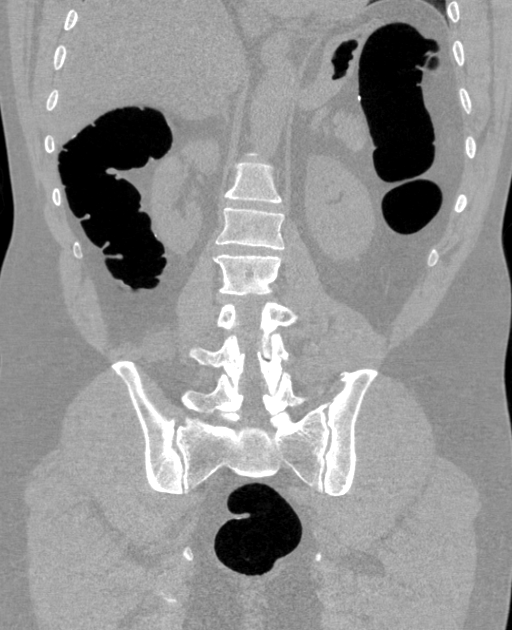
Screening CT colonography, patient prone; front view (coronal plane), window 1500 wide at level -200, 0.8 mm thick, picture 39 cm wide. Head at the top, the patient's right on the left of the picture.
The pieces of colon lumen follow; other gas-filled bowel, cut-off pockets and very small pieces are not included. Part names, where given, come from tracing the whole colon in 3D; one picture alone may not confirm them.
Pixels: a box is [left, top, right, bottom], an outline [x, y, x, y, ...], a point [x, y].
4 separate pieces of colon lumen.
1. Colonic loop, on the patient's right: outline [125, 108, 158, 112, 171, 138, 162, 155, 149, 155, 142, 166, 110, 166, 104, 170, 136, 190, 137, 211, 147, 215, 149, 229, 162, 246, 159, 256, 165, 262, 153, 276, 157, 281, 150, 287, 134, 288, 115, 277, 106, 261, 122, 260, 123, 254, 105, 253, 110, 245, 108, 240, 99, 246, 90, 239, 81, 222, 91, 215, 86, 212, 77, 216, 72, 210, 59, 170, 59, 155, 68, 151, 64, 146, 69, 141, 85, 128, 95, 127, 95, 122, 105, 114]; 4.5 cm wide; filled with gas.
2. Colonic loop, near the midline: [215, 483, 300, 574]; 4.2 cm wide; no fluid.
3. Colonic loop, on the patient's left: [359, 24, 435, 181]; 4.5 cm wide; gas-filled, no fluid.
4. Colonic loop, on the patient's left: [383, 180, 440, 233]; 3.5 cm wide; gas only.